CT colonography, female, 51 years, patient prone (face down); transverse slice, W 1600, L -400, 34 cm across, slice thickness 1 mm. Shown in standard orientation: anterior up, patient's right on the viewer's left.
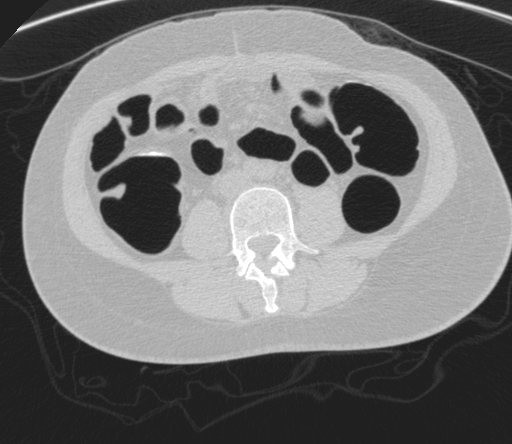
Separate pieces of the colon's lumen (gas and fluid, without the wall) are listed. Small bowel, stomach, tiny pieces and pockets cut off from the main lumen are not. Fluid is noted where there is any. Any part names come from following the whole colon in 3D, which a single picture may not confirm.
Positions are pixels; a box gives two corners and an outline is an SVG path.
Height: about 2 cm above the iliac crests. Colon lumen: 4 pieces.
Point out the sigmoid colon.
On the patient's left, x1=304 y1=92 x2=319 y2=103, 0.6 cm wide.
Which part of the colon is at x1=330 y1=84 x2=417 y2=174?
Transverse colon, 3.6 cm wide.
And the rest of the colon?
Ascending colon near the cecum, on the patient's right, x1=99 y1=157 x2=179 y2=252, 4.1 cm wide, gas-filled; some tagged residue lies along the wall.
Descending colon, on the patient's left, x1=342 y1=176 x2=399 y2=232, 3.5 cm wide.
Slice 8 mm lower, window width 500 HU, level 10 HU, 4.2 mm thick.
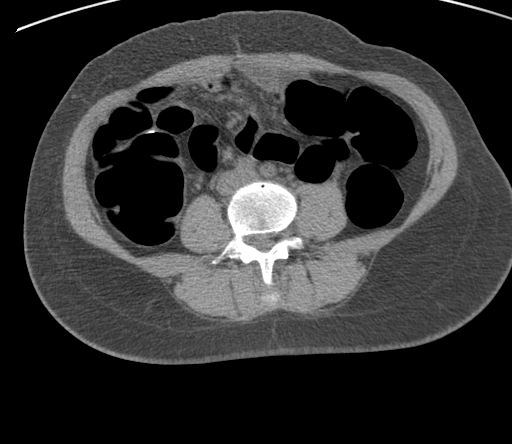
5 separate pieces of colon lumen.
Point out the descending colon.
On the patient's left, x1=348 y1=167 x2=401 y2=225, 3.0 cm wide.
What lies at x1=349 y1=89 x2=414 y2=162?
Transverse colon, 3.4 cm wide.
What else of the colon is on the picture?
Ascending colon near the cecum, on the patient's right, x1=96 y1=154 x2=181 y2=243, 3.9 cm wide.
Cecum, on the patient's right, outline M152 134H160L167 136L174 146L175 151L173 154L147 148L136 143L142 137Z, 1.2 cm wide.
Sigmoid colon, on the patient's left, x1=287 y1=82 x2=342 y2=134, 3.1 cm wide.
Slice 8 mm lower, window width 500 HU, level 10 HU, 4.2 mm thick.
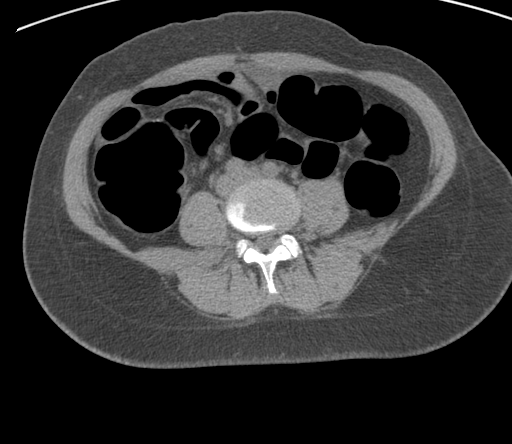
5 separate pieces of colon lumen.
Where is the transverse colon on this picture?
On the patient's left, x1=365 y1=107 x2=405 y2=148, 2.0 cm wide.
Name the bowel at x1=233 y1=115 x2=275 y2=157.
Sigmoid colon, 2.1 cm wide.
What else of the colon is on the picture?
Stretch from the ascending colon to the cecum, on the patient's right, x1=96 y1=129 x2=181 y2=229, 4.4 cm wide.
Sigmoid colon, on the patient's left, x1=279 y1=77 x2=358 y2=139, 3.1 cm wide.
Descending colon near the sigmoid colon, on the patient's left, x1=346 y1=162 x2=397 y2=213, 2.7 cm wide.